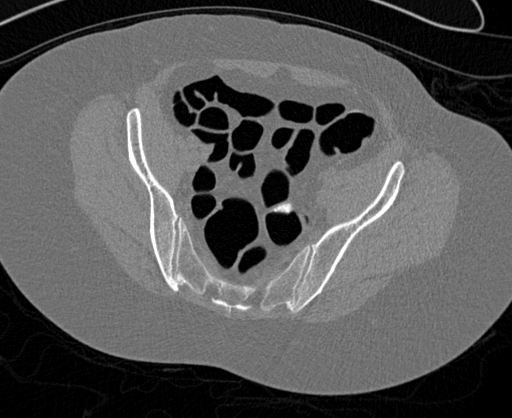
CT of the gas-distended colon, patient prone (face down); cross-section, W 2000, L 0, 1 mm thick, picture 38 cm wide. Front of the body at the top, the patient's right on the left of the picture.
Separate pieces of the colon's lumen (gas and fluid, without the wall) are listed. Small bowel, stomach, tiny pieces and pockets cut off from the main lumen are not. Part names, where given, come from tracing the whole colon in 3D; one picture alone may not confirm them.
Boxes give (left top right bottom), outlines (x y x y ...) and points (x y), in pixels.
Height: about 8 cm below the iliac crests. Colon lumen: 5 pieces.
Sigmoid colon, near the midline, at (205 199 257 267): 3.2 cm wide, gas-filled, no fluid. Rectosigmoid region, near the midline, at outline (258 247 264 250 263 258 244 271 240 271 239 264 244 254 247 251): 1.1 cm wide, gas only. Sigmoid colon, near the midline, at (262 171 287 206): 1.9 cm wide, gas, with bright residue at its wall. Sigmoid colon, near the midline, at (266 212 300 244): 2.1 cm wide, gas-filled; some tagged residue lies along the wall. Sigmoid colon, on the patient's left, at outline (353 113 363 114 373 120 370 134 363 136 360 140 360 145 352 151 342 152 334 145 332 147 334 152 327 154 320 144 322 133 337 121): 2.3 cm wide, gas-filled, no fluid.